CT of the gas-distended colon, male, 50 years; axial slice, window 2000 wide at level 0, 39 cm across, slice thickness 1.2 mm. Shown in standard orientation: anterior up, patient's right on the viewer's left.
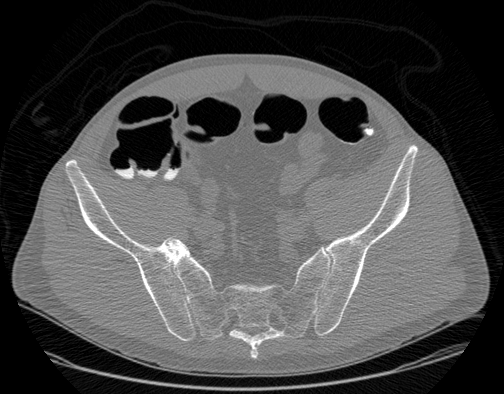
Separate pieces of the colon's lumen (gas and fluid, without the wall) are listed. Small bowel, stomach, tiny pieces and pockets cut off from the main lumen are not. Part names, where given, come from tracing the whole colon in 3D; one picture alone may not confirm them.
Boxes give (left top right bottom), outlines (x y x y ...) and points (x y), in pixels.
The fluid lies against the back wall of the bowel, so the patient is supine (lying on the back).
Height: about 9 cm below the top of the iliac crests. 6 separate pieces of colon lumen.
1. Loop of colon, on the patient's right: (110 119 172 178); 3.0 cm wide; about 15% fluid, contrast-tagged, about 600 HU, up to 10 mm deep, fluid at (135 165 163 177) and (114 167 131 178).
2. Loop of colon, on the patient's right: (119 97 172 123); 1.7 cm wide; gas only.
3. Loop of colon, on the patient's right: (169 147 180 179); 0.7 cm wide; 45% of it is fluid, tagged (780 HU), up to 11 mm deep, fluid at (169 166 179 179).
4. Loop of colon, on the patient's right: (187 98 240 141); 2.6 cm wide; gas only.
5. Loop of colon, near the midline: (254 95 306 142); 2.7 cm wide; gas only.
6. Loop of colon, on the patient's left: (319 98 367 141); 2.6 cm wide; gas-filled, no fluid.